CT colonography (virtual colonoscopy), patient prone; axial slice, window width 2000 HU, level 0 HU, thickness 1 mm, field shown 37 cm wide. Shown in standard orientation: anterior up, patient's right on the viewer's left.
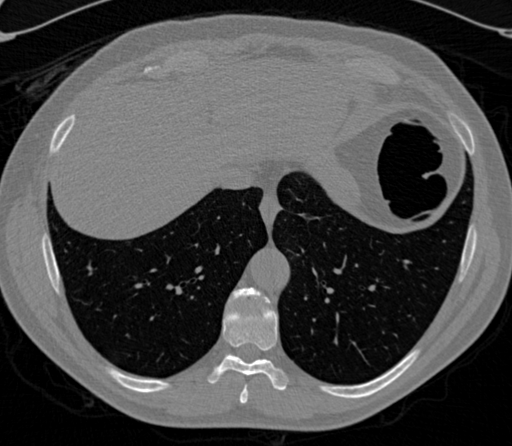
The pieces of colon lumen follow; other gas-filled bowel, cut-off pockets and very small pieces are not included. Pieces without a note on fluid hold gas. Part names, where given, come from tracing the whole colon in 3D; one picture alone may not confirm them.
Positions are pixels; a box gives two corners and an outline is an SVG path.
Level: about 22 cm above the top of the iliac crests. One piece of colon lumen.
1. Left colic (splenic) flexure, on the patient's left: x1=378 y1=123 x2=446 y2=217; 3.6 cm wide.